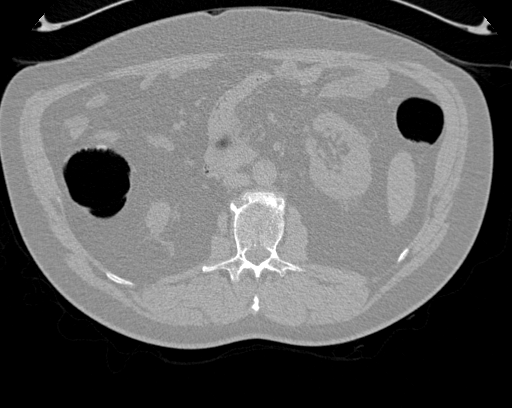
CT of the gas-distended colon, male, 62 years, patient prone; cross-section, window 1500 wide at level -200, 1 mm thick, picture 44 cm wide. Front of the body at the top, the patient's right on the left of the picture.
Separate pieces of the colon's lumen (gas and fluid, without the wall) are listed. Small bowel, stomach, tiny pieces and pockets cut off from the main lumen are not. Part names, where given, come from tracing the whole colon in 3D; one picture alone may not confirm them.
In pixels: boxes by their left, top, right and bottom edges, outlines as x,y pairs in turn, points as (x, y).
Height: about 8 cm above the top of the iliac crests. The open lumen of the colon shows in 2 places.
| Part | Side | Place | Width | Content |
| --- | --- | --- | --- | --- |
| colon | on the patient's right | (l=64, t=149, r=129, b=216) | 4.9 cm | gas only |
| colon | on the patient's left | (l=397, t=98, r=442, b=143) | 3.5 cm | gas only |